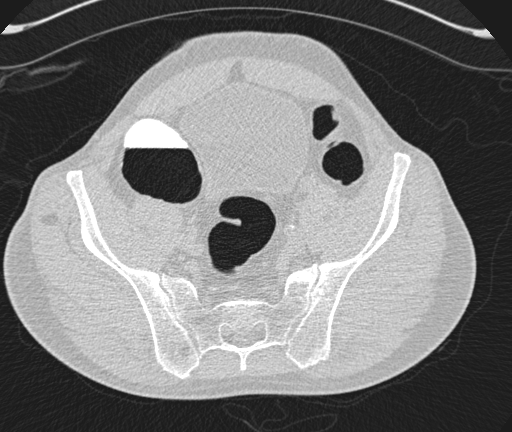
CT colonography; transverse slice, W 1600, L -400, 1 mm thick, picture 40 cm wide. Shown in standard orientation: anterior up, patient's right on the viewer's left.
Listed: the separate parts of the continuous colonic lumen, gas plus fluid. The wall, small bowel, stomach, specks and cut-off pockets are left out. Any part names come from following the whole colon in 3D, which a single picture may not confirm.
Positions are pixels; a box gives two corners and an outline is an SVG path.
Position: prone (lying on the front), as the fluid layers on the anterior side.
Level: about 8 cm below the iliac crests. Colon lumen: 4 pieces.
Cecum, on the patient's right, at x1=122 y1=119 x2=200 y2=202: 5.2 cm wide, about 30% fluid, tagged bright, near 740 HU, up to 24 mm deep, fluid at x1=126 y1=119 x2=187 y2=149. Sigmoid colon near the rectum, near the midline, at x1=209 y1=197 x2=274 y2=270: 3.1 cm wide, no fluid. Sigmoid colon, on the patient's left, at x1=313 y1=106 x2=336 y2=139: 1.5 cm wide, filled with gas. Sigmoid colon near the descending colon, on the patient's left, at x1=323 y1=142 x2=362 y2=184: 2.7 cm wide, gas only.